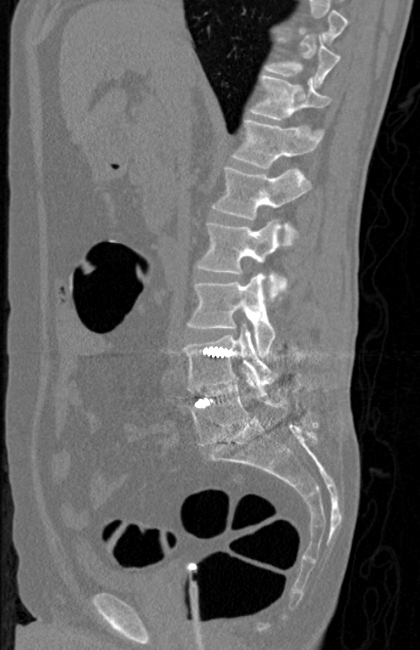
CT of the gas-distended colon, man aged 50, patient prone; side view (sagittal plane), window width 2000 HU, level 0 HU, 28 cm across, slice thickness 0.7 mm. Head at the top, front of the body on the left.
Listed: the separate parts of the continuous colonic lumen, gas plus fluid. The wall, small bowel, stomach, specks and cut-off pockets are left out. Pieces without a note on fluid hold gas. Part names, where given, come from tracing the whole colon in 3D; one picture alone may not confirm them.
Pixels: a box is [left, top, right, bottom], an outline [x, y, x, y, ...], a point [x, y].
The plane lies 2 cm right of the midline. 7 separate pieces of colon lumen.
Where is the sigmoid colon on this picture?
[103, 520, 119, 540], 0.5 cm wide; [114, 525, 162, 566], 2.2 cm wide.
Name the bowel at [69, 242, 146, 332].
Transverse colon, 3.6 cm wide, a trace of fluid.
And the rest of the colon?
Rectosigmoid region, [181, 490, 227, 537], 2.9 cm wide.
Rectum, [194, 552, 285, 620], 3.8 cm wide, gas-filled; some tagged residue lies along the wall.
Rectum, outline [278, 520, 288, 522, 298, 537, 295, 559, 288, 568, 279, 568, 276, 565, 247, 557, 230, 547, 230, 544, 237, 539, 253, 535, 262, 527], 2.7 cm wide.
Rectosigmoid region, outline [248, 494, 254, 494, 255, 496, 265, 499, 273, 507, 274, 513, 257, 523, 233, 529, 233, 520, 238, 504, 241, 499], 1.9 cm wide.